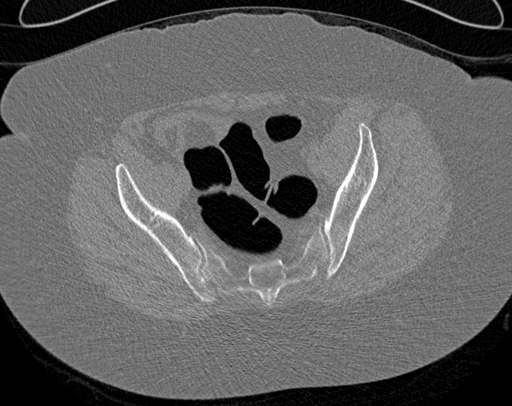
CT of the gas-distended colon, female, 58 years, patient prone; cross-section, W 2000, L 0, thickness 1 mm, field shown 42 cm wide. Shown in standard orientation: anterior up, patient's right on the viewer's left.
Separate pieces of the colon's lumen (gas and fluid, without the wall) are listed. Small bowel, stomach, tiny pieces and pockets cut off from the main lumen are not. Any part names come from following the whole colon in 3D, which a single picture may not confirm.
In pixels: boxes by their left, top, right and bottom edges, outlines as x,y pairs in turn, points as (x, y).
The slice lies about 8 cm below the top of the iliac crests. The open lumen of the colon shows in 5 places.
Loop of colon, on the patient's right, at (l=184, t=147, r=230, b=189): 3.0 cm wide, filled with gas. Loop of colon, near the midline, at outline (221,192,243,199,257,212,251,221,252,226,265,218,278,228,281,238,273,249,255,252,234,247,221,239,205,222,201,214,203,207,198,199): 3.5 cm wide, no fluid. Loop of colon, near the midline, at outline (236,123,249,127,251,136,260,148,268,167,268,179,263,185,263,188,267,189,263,199,255,196,240,182,229,155,220,145): 2.6 cm wide, no fluid. Loop of colon, near the midline, at (l=266, t=115, r=300, b=140): 1.9 cm wide, gas-filled, no fluid. Loop of colon, on the patient's left, at (l=267, t=176, r=316, b=217): 3.0 cm wide, filled with gas.
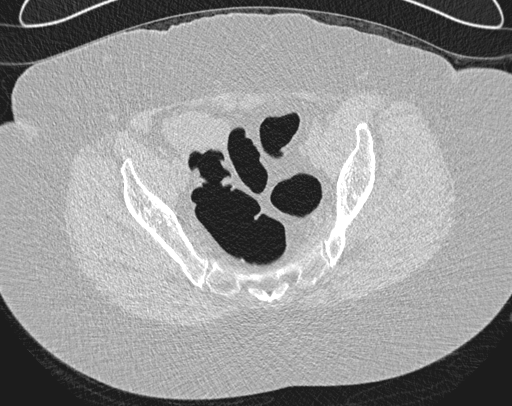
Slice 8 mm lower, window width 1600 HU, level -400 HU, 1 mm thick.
The open lumen of the colon shows in 4 places.
Loop of colon, near the midline, at outline (208,151,219,152,223,157,219,163,229,174,219,181,221,186,229,185,231,192,236,189,256,201,259,211,253,219,256,221,263,214,282,225,285,245,275,259,249,262,231,254,197,217,197,204,191,196,208,182,197,166,190,167,189,160,194,152,202,155): 4.1 cm wide, gas-filled, no fluid. Loop of colon, near the midline, at outline (235,129,244,131,244,137,249,139,255,147,259,154,258,161,266,172,264,187,259,192,254,192,242,180,231,159,228,141,229,135): 2.2 cm wide, filled with gas. Loop of colon, near the midline, at (l=260, t=113, r=298, b=156): 2.5 cm wide, no fluid. Loop of colon, on the patient's left, at (l=271, t=174, r=321, b=216): 3.1 cm wide, no fluid.
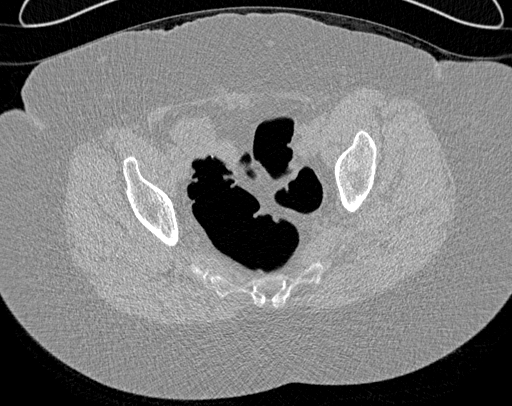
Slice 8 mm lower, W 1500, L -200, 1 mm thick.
3 separate pieces of colon lumen.
Loop of colon, across the midline, at outline (209,156,231,172,221,175,223,180,233,181,231,189,237,186,257,201,259,207,252,213,253,218,269,215,276,224,283,220,296,230,297,244,281,265,270,270,249,268,213,244,193,213,195,199,188,195,188,186,199,180,193,177,196,170,192,163): 4.3 cm wide, no fluid. Loop of colon, near the midline, at (l=253, t=118, r=293, b=178): 2.7 cm wide, gas-filled, no fluid. Loop of colon, on the patient's left, at outline (306,167,312,170,321,186,322,192,319,205,311,211,302,212,282,205,276,200,275,195,283,189,287,193,289,183,295,180,299,172): 2.8 cm wide, gas-filled, no fluid.